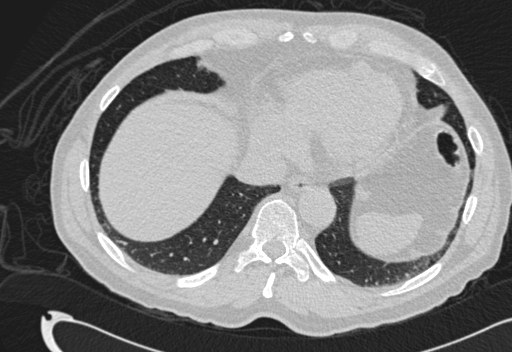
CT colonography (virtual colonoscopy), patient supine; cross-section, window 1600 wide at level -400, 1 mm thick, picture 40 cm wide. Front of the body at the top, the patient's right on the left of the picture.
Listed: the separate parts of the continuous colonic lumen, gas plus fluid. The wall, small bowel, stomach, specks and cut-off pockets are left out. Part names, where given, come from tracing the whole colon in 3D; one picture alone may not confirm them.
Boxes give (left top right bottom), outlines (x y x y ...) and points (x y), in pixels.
Level: about 17 cm above the top of the iliac crests. Colon lumen: one piece.
| Part | Side | Place | Width | Content |
| --- | --- | --- | --- | --- |
| left colic (splenic) flexure | on the patient's left | outline (441 133 449 135 451 137 451 141 456 147 451 152 451 154 456 157 456 159 453 162 453 165 446 160 439 150 438 136) | 1.2 cm | filled with gas |